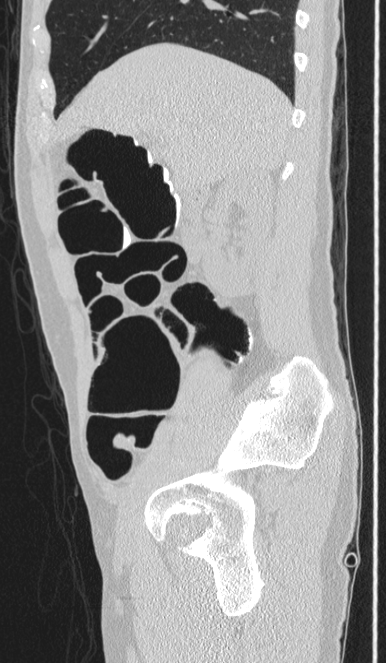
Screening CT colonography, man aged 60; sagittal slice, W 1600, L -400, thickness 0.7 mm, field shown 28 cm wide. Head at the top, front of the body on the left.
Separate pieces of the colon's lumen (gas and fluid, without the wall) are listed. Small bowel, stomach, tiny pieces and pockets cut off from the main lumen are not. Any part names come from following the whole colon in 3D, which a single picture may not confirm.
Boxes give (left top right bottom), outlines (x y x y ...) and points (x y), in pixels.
The fluid lies against the back wall of the bowel, so the patient is supine.
The plane lies 6 cm right of the midline. The open lumen of the colon shows in 7 places.
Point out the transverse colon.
Outline (81 188 84 189 88 194 87 198 73 202 63 209 59 208 58 198 63 193 70 190), 0.9 cm wide, gas-filled, no fluid; (58 200 129 253), 3.4 cm wide, 5% of it is fluid, tagged bright, near 1040 HU, up to 6 mm deep, fluid at (122 230 129 247); (60 179 73 190), 0.6 cm wide, gas only.
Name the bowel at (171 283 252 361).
Ascending colon near the cecum, 2.7 cm wide, a little fluid, contrast-tagged, about 370 HU, up to 4 mm deep, fluid at (247 333 252 347).
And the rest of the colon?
Right colic (hepatic) flexure running into the ascending colon, outline (92 130 110 132 114 138 130 137 136 147 145 150 149 168 154 164 167 170 167 178 180 202 179 220 168 235 163 236 170 225 151 238 135 235 109 199 97 171 92 171 91 179 85 179 69 163 69 147), 4.3 cm wide, 5% of it is fluid, contrast-tagged, about 640 HU, fluid at (161 168 180 224).
Sigmoid colon, outline (149 415 163 416 147 446 135 446 134 434 117 432 111 439 112 447 128 452 131 460 126 472 116 479 110 479 89 452 87 426 90 417 136 418), 2.0 cm wide, no fluid.
Cecum, (88 316 179 412), 5.4 cm wide, gas only.